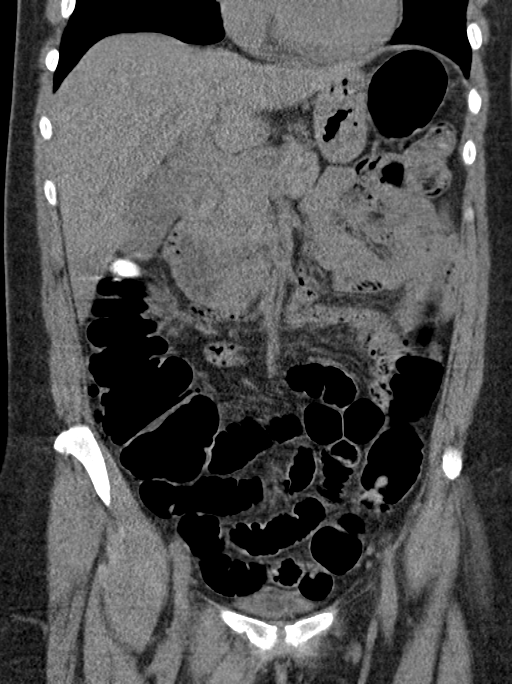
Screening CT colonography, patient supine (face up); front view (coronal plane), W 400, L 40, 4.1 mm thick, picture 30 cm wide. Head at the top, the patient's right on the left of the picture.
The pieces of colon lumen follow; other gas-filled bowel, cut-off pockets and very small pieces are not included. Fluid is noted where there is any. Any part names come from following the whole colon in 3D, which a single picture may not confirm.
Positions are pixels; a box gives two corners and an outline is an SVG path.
Colon lumen: 6 pieces.
1. Stretch from the ascending colon to the cecum, on the patient's right: outline M129 299L141 304L133 316L151 322L149 331L142 333L144 338L158 337L165 344L163 351L149 354L146 361L156 360L155 368L159 370L169 359L180 360L188 367L190 379L166 401V409L125 440L116 441L104 426L107 408L114 401L104 403L103 397L113 388L99 383L91 370L92 358L109 350L112 344L93 342L89 328L94 322L115 324L119 320L113 313L96 312L98 303Z; 3.2 cm wide.
2. Ascending colon, on the patient's right: x1=112 y1=259 x2=137 y2=276; 0.9 cm wide; filled with fluid, tagged (570 HU).
3. Cecum, on the patient's right: outline M196 397L212 404L216 426L209 443L200 446L203 456L194 474L182 480L166 474L140 477L125 466L122 460L125 449L138 438L160 429L170 416Z; 3.0 cm wide.
4. Sigmoid colon, on the patient's left: x1=312 y1=528 x2=359 y2=571; 2.0 cm wide.
5. Sigmoid-descending junction, on the patient's left: outline M401 429L409 430L417 438L420 456L413 481L394 501H389L386 499V494L392 486L389 473L380 471L368 486L364 485L363 481L366 468L371 465L369 455L373 446L388 431Z; 2.5 cm wide.
6. Splenic flexure running into the transverse colon, on the patient's left: x1=370 y1=52 x2=445 y2=133; 3.9 cm wide.